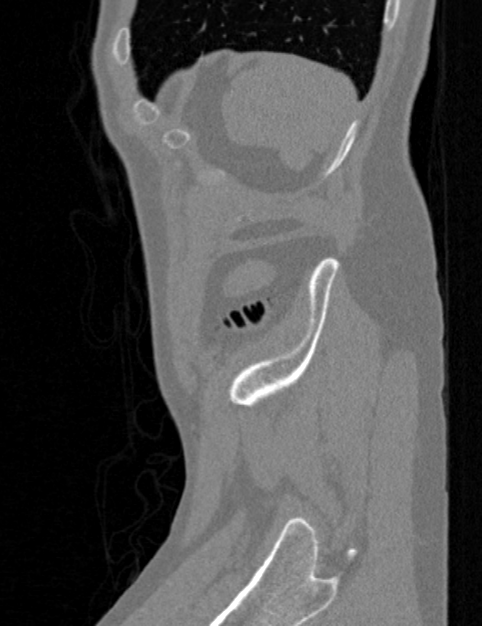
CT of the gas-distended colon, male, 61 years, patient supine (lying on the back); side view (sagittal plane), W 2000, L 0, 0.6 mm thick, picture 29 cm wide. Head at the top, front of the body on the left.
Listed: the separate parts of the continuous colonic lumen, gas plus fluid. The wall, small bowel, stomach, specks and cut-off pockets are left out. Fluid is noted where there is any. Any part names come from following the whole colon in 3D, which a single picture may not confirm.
Positions are pixels; a box gives two corners and an outline is an SVG path.
The plane lies 12 cm left of the midline. The open lumen of the colon shows in one place.
Sigmoid-descending junction at x1=244 y1=302 x2=263 y2=321: 0.6 cm wide.